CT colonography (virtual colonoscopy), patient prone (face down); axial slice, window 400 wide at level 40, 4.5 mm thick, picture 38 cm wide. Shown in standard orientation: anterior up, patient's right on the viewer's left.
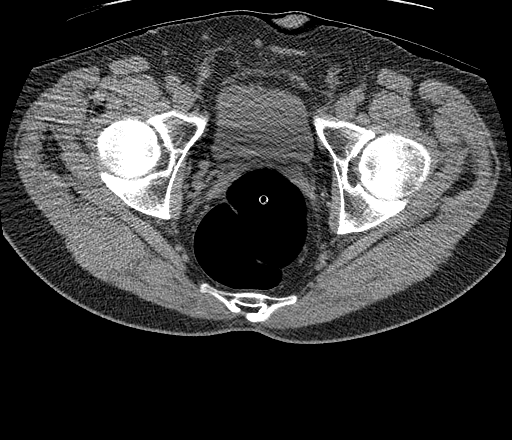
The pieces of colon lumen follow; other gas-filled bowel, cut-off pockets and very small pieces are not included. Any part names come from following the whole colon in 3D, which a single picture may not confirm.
Pixels: a box is [left, top, right, bottom], an outline [x, y, x, y, ...], a point [x, y].
Height: about 14 cm below the top of the iliac crests. One piece of colon lumen.
| Part | Side | Place | Width | Content |
| --- | --- | --- | --- | --- |
| rectum | across the midline | [195, 172, 303, 287] | 4.8 cm | no fluid |